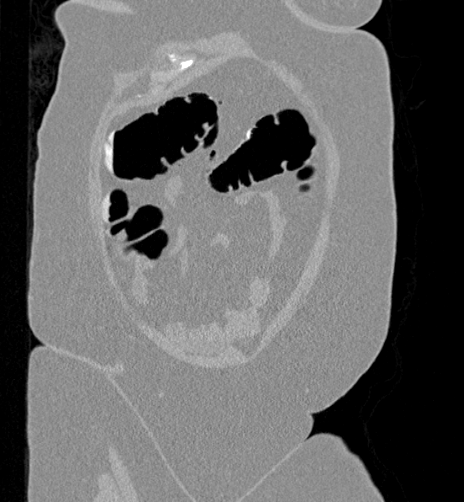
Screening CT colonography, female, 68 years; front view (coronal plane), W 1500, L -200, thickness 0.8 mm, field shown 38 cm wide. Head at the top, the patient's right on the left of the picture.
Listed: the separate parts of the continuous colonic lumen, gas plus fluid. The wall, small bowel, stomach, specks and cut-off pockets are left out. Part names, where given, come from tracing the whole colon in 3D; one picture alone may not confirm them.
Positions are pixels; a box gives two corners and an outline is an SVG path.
The fluid lies against the right wall of the bowel, so the patient is in right lateral decubitus.
The open lumen of the colon shows in 7 places.
| Part | Side | Place | Width | Content |
| --- | --- | --- | --- | --- |
| cecum near the ascending colon | on the patient's right | x1=103 y1=189 x2=127 y2=220 | 1.9 cm | fluid fills about 30%, contrast-tagged, about 250 HU, up to 8 mm deep, fluid at x1=103 y1=191 x2=112 y2=219 |
| transverse colon running into the right colic (hepatic) flexure | on the patient's right | outline M192 94H204L214 103L216 114L215 122L201 124V136L193 135L197 141L193 149L187 152L181 145L182 156L172 163L160 156L159 161L166 169L150 179L141 176L129 179L108 168L105 144L111 143L112 132L144 114L157 116L159 108L173 98L182 97L190 103Z | 4.1 cm | 5% of it is fluid, contrast-tagged, about 380 HU, up to 8 mm deep, fluid at x1=105 y1=133 x2=114 y2=170 |
| cecum | on the patient's right | outline M146 205H151L152 207L157 208L160 212L161 219L157 227L150 229L130 240L128 239L129 236L124 227L114 234L107 233L114 225L125 220L130 221L138 209L145 207Z | 1.9 cm | almost all gas |
| cecum | on the patient's right | outline M157 230L163 231L166 235V243L156 257H149L143 251H139L134 248L132 245L137 244L146 237L155 233Z | 1.6 cm | no fluid |
| transverse colon near the right colic (hepatic) flexure | near the midline | x1=204 y1=126 x2=216 y2=145 | 0.7 cm | gas only |
| transverse colon | on the patient's left | outline M286 110L300 114L314 139L302 164L288 169L289 161L283 159L279 164L282 171L257 181L248 169V185L238 179L236 188L229 184L226 191L217 190L210 180L213 171L252 137V130L258 127L256 124L260 119L272 116L273 123L278 126V113Z | 3.2 cm | gas only |
| transverse colon | on the patient's left | x1=298 y1=167 x2=312 y2=179 | 0.8 cm | no fluid |